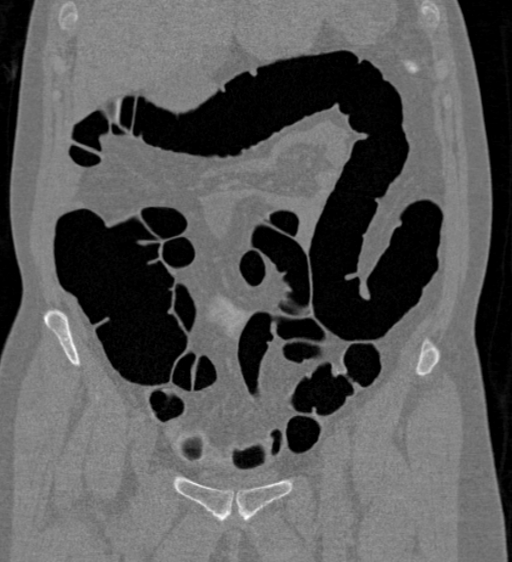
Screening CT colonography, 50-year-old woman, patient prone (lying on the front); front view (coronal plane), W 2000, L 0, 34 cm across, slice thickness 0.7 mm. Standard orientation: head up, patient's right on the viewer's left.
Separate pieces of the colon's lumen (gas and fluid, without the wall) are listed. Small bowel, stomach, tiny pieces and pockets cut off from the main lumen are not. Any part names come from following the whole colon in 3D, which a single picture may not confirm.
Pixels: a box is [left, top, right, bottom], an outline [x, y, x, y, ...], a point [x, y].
Colon lumen: 5 pieces.
Cecum near the ascending colon, on the patient's right, at outline [80, 209, 95, 214, 107, 229, 137, 220, 154, 239, 137, 239, 136, 244, 145, 247, 158, 243, 157, 256, 145, 263, 160, 262, 172, 277, 167, 288, 171, 293, 166, 313, 174, 317, 186, 341, 165, 382, 151, 385, 121, 375, 96, 331, 110, 317, 106, 315, 91, 323, 78, 298, 64, 289, 59, 280, 55, 258, 57, 223, 63, 215]: 5.3 cm wide, gas only. Hepatic flexure, on the patient's right, at [121, 97, 133, 127]: 0.8 cm wide, gas-filled; some tagged residue lies along the wall. Transverse colon, across the midline, at outline [337, 51, 350, 52, 358, 64, 369, 62, 397, 92, 407, 144, 399, 173, 373, 198, 376, 207, 361, 235, 356, 269, 343, 278, 357, 277, 358, 295, 369, 300, 368, 277, 405, 210, 428, 201, 441, 213, 436, 269, 413, 306, 375, 338, 342, 338, 317, 318, 313, 304, 309, 254, 316, 226, 354, 145, 369, 136, 351, 126, 350, 114, 337, 101, 235, 155, 164, 149, 133, 130, 139, 97, 177, 118, 225, 92, 238, 75, 255, 77, 269, 64]: 4.2 cm wide, gas-filled, no fluid. Sigmoid colon, on the patient's left, at outline [326, 364, 330, 365, 331, 376, 334, 378, 340, 375, 344, 377, 350, 384, 352, 392, 346, 394, 343, 402, 327, 414, 318, 413, 315, 405, 311, 406, 310, 411, 296, 409, 293, 398, 298, 384, 305, 378, 310, 380, 318, 367]: 2.3 cm wide, gas-filled, no fluid. Sigmoid colon, on the patient's left, at [344, 344, 380, 386]: 2.2 cm wide, gas-filled, no fluid.